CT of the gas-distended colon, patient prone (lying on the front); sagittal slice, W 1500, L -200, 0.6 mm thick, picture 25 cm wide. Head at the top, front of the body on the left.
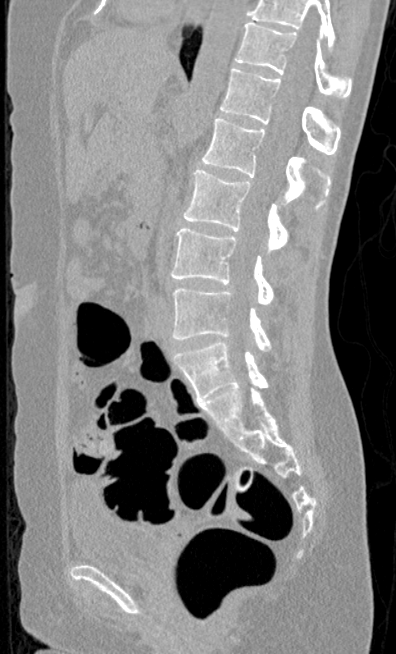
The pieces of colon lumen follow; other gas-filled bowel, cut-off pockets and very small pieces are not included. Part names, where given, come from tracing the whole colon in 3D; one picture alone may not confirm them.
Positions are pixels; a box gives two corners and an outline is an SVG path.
The plane lies in the midline. The open lumen of the colon shows in 7 places.
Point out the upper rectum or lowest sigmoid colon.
x1=212 y1=485 x2=226 y2=513, 0.6 cm wide, filled with gas; outline M256 472L279 491L290 508L291 525L282 538H266L241 524V521L250 522L254 518L239 505L237 494L245 493L251 487Z, 2.4 cm wide, gas, with bright residue at its wall.
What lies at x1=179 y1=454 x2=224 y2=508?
Sigmoid colon, 2.4 cm wide, filled with gas.
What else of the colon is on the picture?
Transverse colon, x1=70 y1=303 x2=130 y2=366, 3.1 cm wide, a trace of fluid.
Cecum, x1=104 y1=419 x2=176 y2=522, 3.1 cm wide, gas-filled, no fluid.
Cecum, x1=108 y1=389 x2=145 y2=424, 1.5 cm wide, filled with gas.
Rectum, x1=177 y1=529 x2=274 y2=617, 4.0 cm wide, filled with gas.